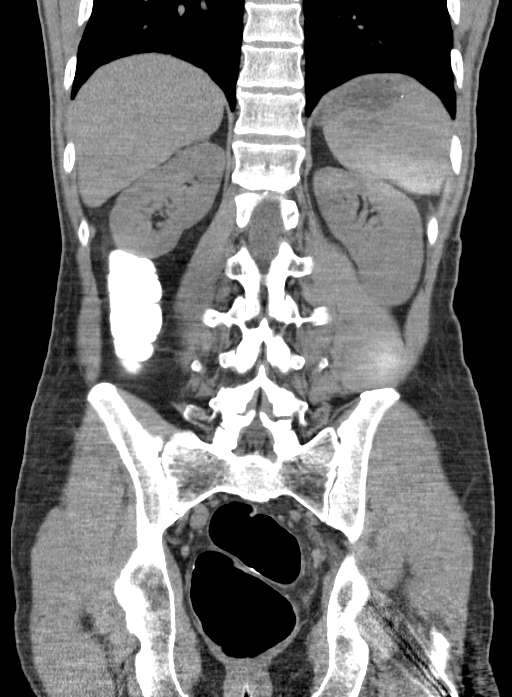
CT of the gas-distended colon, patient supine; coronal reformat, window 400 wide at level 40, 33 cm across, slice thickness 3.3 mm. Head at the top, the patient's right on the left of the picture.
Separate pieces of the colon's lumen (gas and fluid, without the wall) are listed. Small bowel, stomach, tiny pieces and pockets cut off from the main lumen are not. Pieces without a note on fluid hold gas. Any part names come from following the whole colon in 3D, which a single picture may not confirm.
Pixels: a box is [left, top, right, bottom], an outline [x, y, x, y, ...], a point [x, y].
Colon lumen: 3 pieces.
| Part | Side | Place | Width | Content |
| --- | --- | --- | --- | --- |
| ascending colon | on the patient's right | [110, 252, 160, 359] | 3.1 cm | fluid-filled, almost no gas, tagged (1430 HU) |
| rectum | near the midline | [192, 553, 293, 655] | 4.8 cm | gas |
| sigmoid colon near the rectum | near the midline | outline [230, 504, 247, 506, 249, 520, 266, 516, 293, 538, 298, 551, 298, 569, 294, 577, 289, 580, 269, 577, 236, 553, 217, 544, 211, 535, 211, 524, 217, 511] | 3.1 cm | gas |